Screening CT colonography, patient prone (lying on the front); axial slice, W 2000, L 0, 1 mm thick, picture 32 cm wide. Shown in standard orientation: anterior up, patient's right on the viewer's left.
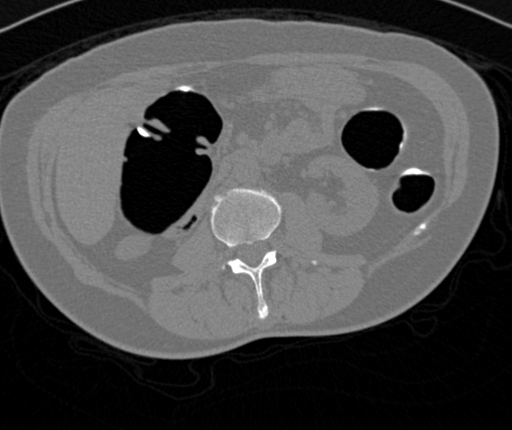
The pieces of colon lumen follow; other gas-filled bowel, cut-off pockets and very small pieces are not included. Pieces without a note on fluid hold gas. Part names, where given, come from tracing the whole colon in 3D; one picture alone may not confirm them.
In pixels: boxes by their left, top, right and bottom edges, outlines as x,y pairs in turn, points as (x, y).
The slice lies about 6 cm above the iliac crests. Colon lumen: 3 pieces.
1. Right colic (hepatic) flexure running into the ascending colon, on the patient's right: outline (178,86,189,86,204,97,220,118,221,128,213,142,204,135,195,136,196,143,205,147,195,147,195,154,207,156,211,166,198,195,177,219,159,232,150,232,133,224,122,208,123,165,128,161,124,154,135,129,143,138,162,140,160,134,144,124,162,133,171,131,157,117,146,118,145,114); 4.9 cm wide; under 5% fluid, tagged bright, near 710 HU, up to 4 mm deep, fluid at (l=174, t=86, r=195, b=92).
2. Transverse colon, on the patient's left: (l=342, t=107, r=402, b=168); 3.4 cm wide; a little fluid, contrast-tagged, about 310 HU, up to 3 mm deep, fluid at (l=364, t=107, r=384, b=111).
3. Descending colon, on the patient's left: (l=393, t=168, r=433, b=211); 2.0 cm wide; about 15% fluid, tagged bright, near 1010 HU, up to 6 mm deep, fluid at (l=402, t=168, r=428, b=176).